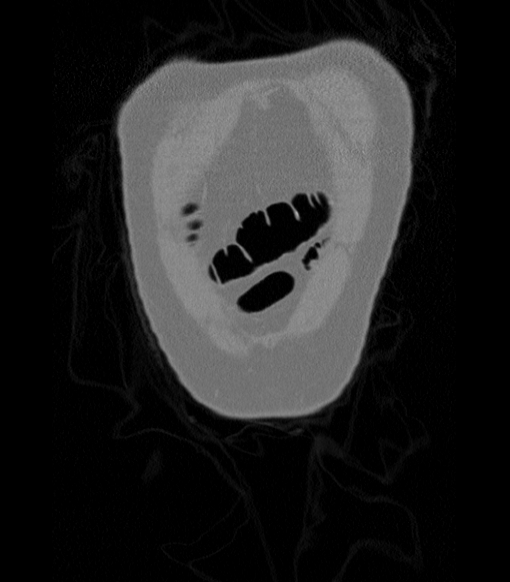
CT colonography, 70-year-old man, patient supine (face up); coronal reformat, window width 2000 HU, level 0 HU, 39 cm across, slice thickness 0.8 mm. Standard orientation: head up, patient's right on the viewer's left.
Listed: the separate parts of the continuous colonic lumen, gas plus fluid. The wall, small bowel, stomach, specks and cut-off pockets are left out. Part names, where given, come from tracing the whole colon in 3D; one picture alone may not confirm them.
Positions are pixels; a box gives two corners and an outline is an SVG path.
Colon lumen: one piece.
1. Transverse colon, across the midline: outline M299 194L306 196L312 208L315 207L312 197L319 205L322 204L319 195L324 198L325 221L293 249L255 266L249 273L222 282L213 263L219 251L227 256L228 246L233 245L247 261L253 262L237 241L243 221L260 211L269 226L267 208L280 203L286 204L299 221L300 214L293 204Z; 2.8 cm wide; gas only.